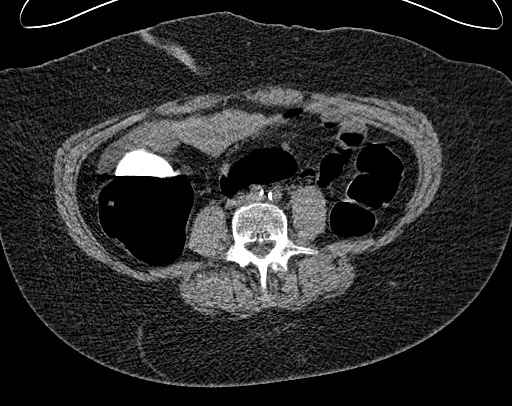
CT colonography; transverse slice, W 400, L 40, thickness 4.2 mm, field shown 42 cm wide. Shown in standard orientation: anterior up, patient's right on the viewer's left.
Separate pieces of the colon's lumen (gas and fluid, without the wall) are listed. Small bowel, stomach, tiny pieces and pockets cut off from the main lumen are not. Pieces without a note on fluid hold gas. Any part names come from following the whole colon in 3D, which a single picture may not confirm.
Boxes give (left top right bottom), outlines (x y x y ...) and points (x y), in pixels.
Patient prone (face down): fluid settles along the front wall.
The slice lies about 2 cm above the iliac crests. The open lumen of the colon shows in 4 places.
1. Loop of colon, on the patient's right: (100 152 192 262); 5.6 cm wide; about 15% fluid, contrast-tagged, about 980 HU, up to 24 mm deep, fluid at (116 152 173 180).
2. Loop of colon, near the midline: (231 151 294 185); 2.5 cm wide.
3. Loop of colon, on the patient's left: (331 203 373 234); 2.4 cm wide.
4. Loop of colon, on the patient's left: (349 146 401 204); 2.4 cm wide.